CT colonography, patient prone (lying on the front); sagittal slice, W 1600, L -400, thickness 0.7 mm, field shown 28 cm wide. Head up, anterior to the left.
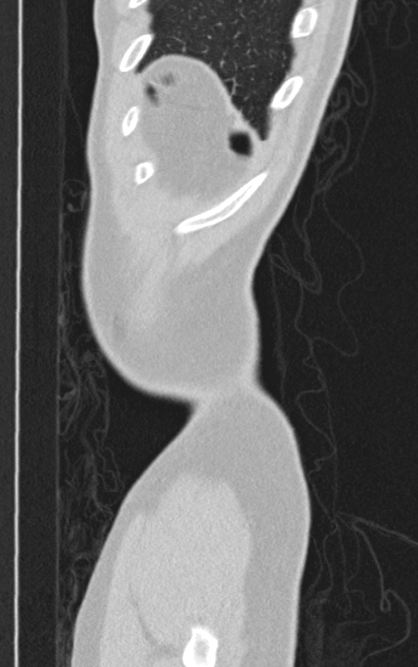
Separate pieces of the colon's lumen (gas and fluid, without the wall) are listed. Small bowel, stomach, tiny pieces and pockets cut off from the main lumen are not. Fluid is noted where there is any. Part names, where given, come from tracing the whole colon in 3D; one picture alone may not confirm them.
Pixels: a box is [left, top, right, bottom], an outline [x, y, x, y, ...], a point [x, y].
The plane lies 14 cm left of the midline. Colon lumen: one piece.
1. Descending colon: [231, 135, 248, 153]; 1.1 cm wide.